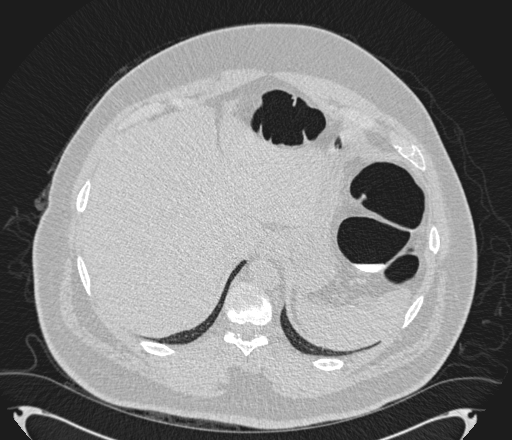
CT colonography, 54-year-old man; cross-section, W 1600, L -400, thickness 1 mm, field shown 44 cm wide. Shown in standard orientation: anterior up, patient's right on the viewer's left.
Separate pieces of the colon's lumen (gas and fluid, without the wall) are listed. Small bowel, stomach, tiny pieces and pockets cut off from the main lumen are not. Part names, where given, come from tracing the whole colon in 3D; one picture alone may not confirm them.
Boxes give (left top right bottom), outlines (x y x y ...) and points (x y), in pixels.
Position: supine (lying on the back), as the fluid layers on the posterior side.
The slice lies about 18 cm above the top of the iliac crests. Colon lumen: 4 pieces.
1. Transverse colon, on the patient's left: (252 90 325 144); 3.2 cm wide; no fluid.
2. Descending colon near the splenic flexure, on the patient's left: (337 217 409 271); 4.2 cm wide; about 10% fluid, tagged (700 HU), up to 8 mm deep, fluid at (354 263 383 271).
3. Splenic flexure running into the transverse colon, on the patient's left: (351 163 423 228); 4.3 cm wide; gas-filled, no fluid.
4. Descending colon, on the patient's left: (385 255 418 282); 1.9 cm wide; filled with gas.
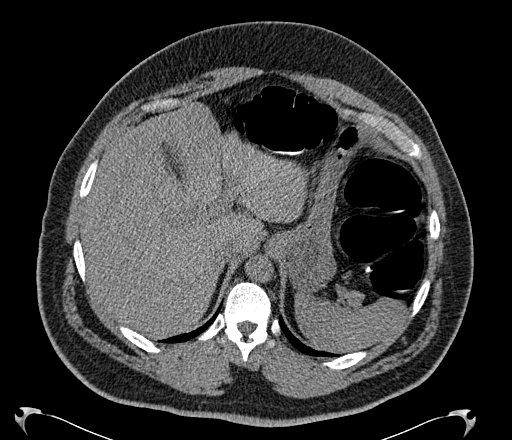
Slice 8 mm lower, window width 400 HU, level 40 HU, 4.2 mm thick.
Colon lumen: 4 pieces.
1. Transverse colon, on the patient's left: (243 87 335 154); 3.7 cm wide; a little fluid, tagged (270 HU), up to 4 mm deep, fluid at (278 150 301 154).
2. Descending colon near the splenic flexure, on the patient's left: (342 216 414 258); 3.3 cm wide; gas-filled, no fluid.
3. Splenic flexure running into the transverse colon, on the patient's left: (345 160 419 209); 3.7 cm wide; filled with gas.
4. Descending colon, on the patient's left: (372 242 421 289); 3.1 cm wide; no fluid.
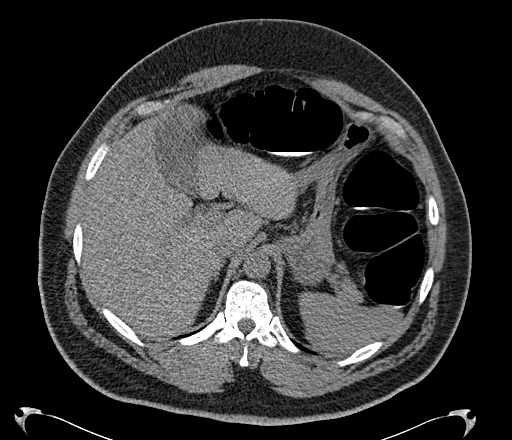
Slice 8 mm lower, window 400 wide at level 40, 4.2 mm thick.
4 separate pieces of colon lumen.
1. Transverse colon, on the patient's left: (221 86 340 155); 3.8 cm wide; a little fluid, contrast-tagged, about 340 HU, up to 4 mm deep, fluid at (271 151 309 155).
2. Splenic flexure running into the transverse colon, on the patient's left: (344 152 416 208); 4.3 cm wide; gas-filled; some tagged residue lies along the wall.
3. Descending colon near the splenic flexure, on the patient's left: (344 213 416 250); 3.0 cm wide; gas only.
4. Descending colon, on the patient's left: outline (418 235 423 247 422 262 416 280 406 289 407 300 398 304 375 299 367 288 366 271 371 262); 3.7 cm wide; no fluid.